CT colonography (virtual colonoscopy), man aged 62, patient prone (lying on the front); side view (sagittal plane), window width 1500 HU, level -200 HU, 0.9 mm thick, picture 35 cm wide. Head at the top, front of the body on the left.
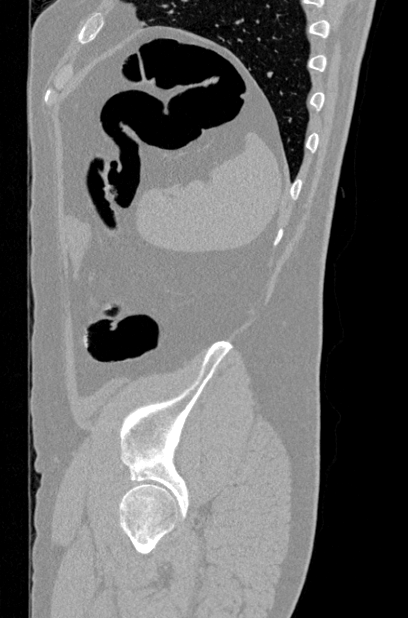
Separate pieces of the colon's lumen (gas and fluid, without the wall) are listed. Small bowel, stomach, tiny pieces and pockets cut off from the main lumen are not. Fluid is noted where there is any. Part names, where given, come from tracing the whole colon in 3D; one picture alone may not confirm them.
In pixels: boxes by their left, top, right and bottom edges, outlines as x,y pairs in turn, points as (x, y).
The plane lies 12 cm left of the midline. 4 separate pieces of colon lumen.
1. Colon: (l=84, t=315, r=157, b=361); 3.3 cm wide; a trace of fluid.
2. Colon: outline (95,159,102,161,102,169,98,167,97,173,103,183,101,188,103,191,103,197,108,202,108,207,112,211,114,226,109,226,101,217,89,192,87,182,88,174,91,163); 1.3 cm wide.
3. Colon: outline (158,39,203,47,227,60,243,81,244,91,238,96,243,101,230,120,201,127,196,138,172,149,149,144,120,120,120,130,137,144,139,160,138,183,129,205,122,207,115,200,118,191,108,179,112,161,118,173,123,166,120,147,105,131,101,120,106,102,120,92,137,90,160,101,161,112,167,115,172,98,190,88,214,85,220,78,212,75,194,83,157,86,154,76,146,76,139,49); 3.6 cm wide.
4. Colon: (l=123, t=54, r=140, b=81); 1.3 cm wide.